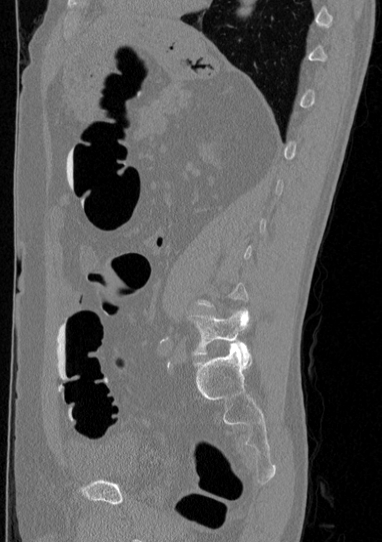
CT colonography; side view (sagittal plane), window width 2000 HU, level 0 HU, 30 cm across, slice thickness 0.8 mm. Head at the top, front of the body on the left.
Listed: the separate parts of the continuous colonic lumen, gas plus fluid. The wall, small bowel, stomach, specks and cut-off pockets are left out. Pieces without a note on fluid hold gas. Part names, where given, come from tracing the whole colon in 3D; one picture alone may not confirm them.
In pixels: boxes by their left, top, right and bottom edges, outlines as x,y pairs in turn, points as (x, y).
The fluid lies against the front wall of the bowel, so the patient is prone (face down).
The plane lies 3 cm left of the midline. Colon lumen: 7 pieces.
1. Colonic loop: outline (85,310,93,312,102,327,100,344,86,353,88,358,97,360,102,374,93,382,106,386,106,397,111,397,111,406,117,408,117,412,110,415,115,421,96,438,90,438,75,427,77,420,73,409,76,404,65,400,64,384,81,376,77,373,62,379,58,371,59,329,77,312); 3.0 cm wide; fluid fills about 10%, contrast-tagged, about 600 HU, up to 9 mm deep, fluid at (l=57, t=321, r=68, b=379).
2. Colonic loop: outline (124,48,135,54,145,72,135,93,123,103,122,115,127,124,122,127,123,136,116,141,126,154,124,159,115,160,123,165,115,172,121,176,129,167,135,169,139,191,128,219,106,230,93,223,81,205,92,191,87,189,78,196,70,188,67,158,77,144,90,146,91,142,84,140,82,134,91,125,117,122,101,102,107,78,122,75,116,56); 3.5 cm wide; under 5% fluid, contrast-tagged, about 710 HU, up to 6 mm deep, fluid at (l=67, t=149, r=74, b=188).
3. Colonic loop: (l=88, t=274, r=102, b=282); 0.5 cm wide.
4. Colonic loop: (l=103, t=303, r=117, b=314); 0.7 cm wide.
5. Colonic loop: outline (130,253,144,257,148,262,150,271,148,278,143,285,126,293,122,291,132,289,117,274,112,266,112,261,115,258); 2.4 cm wide.
6. Rectum: (l=176, t=494, r=225, b=528); 2.1 cm wide.
7. Colonic loop: outline (201,444,215,448,228,463,230,470,241,484,240,494,236,498,229,499,200,487,200,476,197,471,195,454,197,447); 2.5 cm wide.